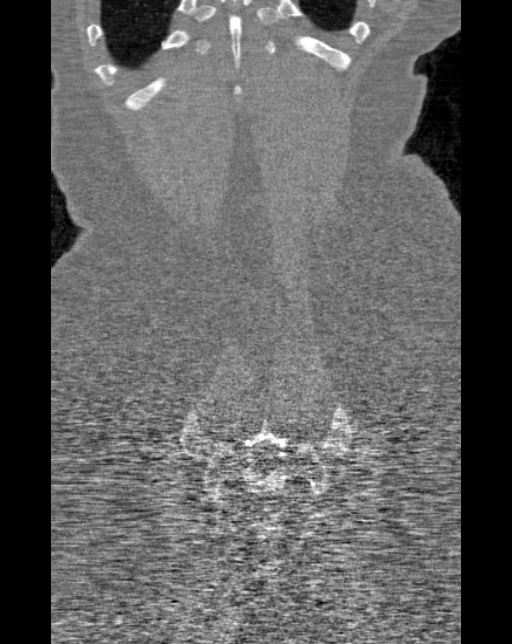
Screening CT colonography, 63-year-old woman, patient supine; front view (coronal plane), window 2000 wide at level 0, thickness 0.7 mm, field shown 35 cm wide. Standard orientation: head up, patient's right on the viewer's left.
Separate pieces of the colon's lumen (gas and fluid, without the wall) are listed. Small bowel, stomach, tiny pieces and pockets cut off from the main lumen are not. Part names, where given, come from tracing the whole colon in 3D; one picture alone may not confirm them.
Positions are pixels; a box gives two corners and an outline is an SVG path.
Colon lumen: one piece.
1. Colon, near the midline: outline M273 509L276 512L282 513L283 517L289 520L282 522L284 525L282 535L286 536V538H279L278 540L280 542H271L270 543L272 545H270L269 542H266H276V538H269L268 536H265L264 538H262L261 536H255L254 538H250L252 535L256 536L262 533L259 532H268L269 530L265 528H249L246 526L251 525L252 523H262L267 521L264 520H275L276 519L274 517H270L271 513L273 512Z; 1.0 cm wide; filled with fluid, contrast-tagged, about 350 HU.